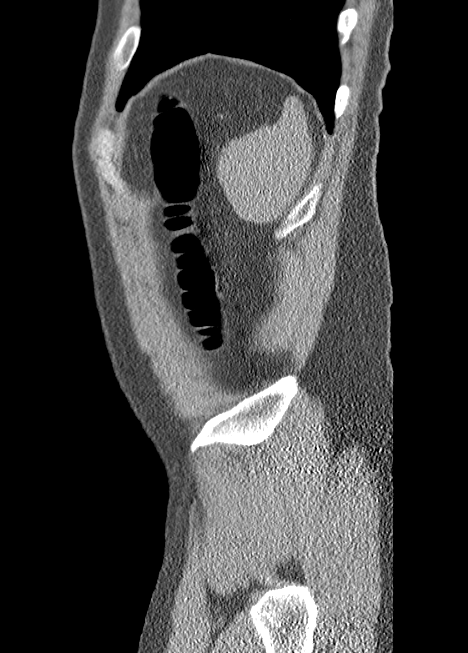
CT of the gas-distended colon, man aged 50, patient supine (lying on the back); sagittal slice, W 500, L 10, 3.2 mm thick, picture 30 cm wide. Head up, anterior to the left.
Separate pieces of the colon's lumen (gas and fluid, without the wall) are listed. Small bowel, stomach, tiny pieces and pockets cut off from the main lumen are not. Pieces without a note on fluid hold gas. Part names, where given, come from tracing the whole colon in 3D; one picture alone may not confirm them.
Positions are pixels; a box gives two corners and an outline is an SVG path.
The plane lies 12 cm left of the midline. Colon lumen: 4 pieces.
1. Descending colon near the splenic flexure: x1=152 y1=110 x2=197 y2=200; 2.8 cm wide.
2. Descending colon: x1=168 y1=218 x2=187 y2=227; 0.6 cm wide.
3. Descending colon: x1=176 y1=237 x2=196 y2=250; 0.8 cm wide.
4. Descending colon: outline M192 252H198L203 264L212 276V297L217 315L216 319L209 324H196L191 312L200 311L203 307H189L184 299L186 293L196 290L194 287H184L180 277L181 272L187 271L191 267L181 266L183 262L181 258Z; 1.5 cm wide.